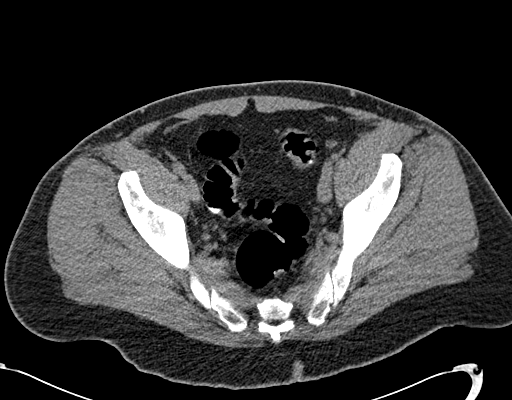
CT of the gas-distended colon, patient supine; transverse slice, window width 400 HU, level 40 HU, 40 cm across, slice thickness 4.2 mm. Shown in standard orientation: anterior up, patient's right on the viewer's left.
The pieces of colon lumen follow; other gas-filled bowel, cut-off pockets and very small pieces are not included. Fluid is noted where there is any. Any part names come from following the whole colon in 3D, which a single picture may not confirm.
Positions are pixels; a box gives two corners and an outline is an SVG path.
Level: about 10 cm below the top of the iliac crests. 5 separate pieces of colon lumen.
1. Colon, on the patient's right: x1=201 y1=133 x2=235 y2=155; 1.7 cm wide.
2. Colon, on the patient's right: x1=204 y1=167 x2=230 y2=206; 1.3 cm wide.
3. Colon, near the midline: outline M282 207L295 208L305 219V231L298 235L304 246L287 264L275 267L265 281L250 282L244 278L238 267L240 248L250 236L257 234L271 235L285 245L286 239L272 226L273 215Z; 3.1 cm wide.
4. Colon, near the midline: x1=261 y1=203 x2=271 y2=215; 0.5 cm wide.
5. Colon, on the patient's left: outline M292 135H300L301 142L303 144L305 145L311 142L313 147H306L302 153V156L300 154L295 153L292 147L285 148L290 143V138Z; 0.9 cm wide.